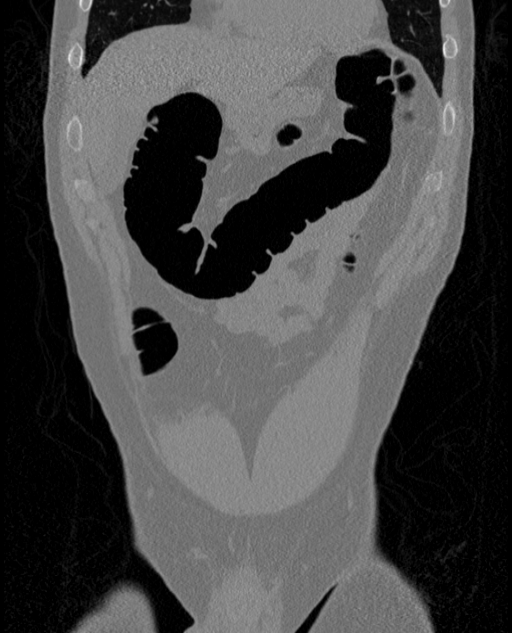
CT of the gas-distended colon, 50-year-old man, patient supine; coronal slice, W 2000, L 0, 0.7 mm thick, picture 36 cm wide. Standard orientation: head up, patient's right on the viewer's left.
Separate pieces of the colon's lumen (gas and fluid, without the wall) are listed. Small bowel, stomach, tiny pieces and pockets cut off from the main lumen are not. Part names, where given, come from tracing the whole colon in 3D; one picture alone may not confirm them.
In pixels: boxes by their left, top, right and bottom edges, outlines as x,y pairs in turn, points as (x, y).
Colon lumen: 3 pieces.
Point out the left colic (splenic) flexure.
On the patient's left, (l=398, t=75, r=413, b=91), 1.0 cm wide, no fluid.
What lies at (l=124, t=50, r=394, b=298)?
Transverse colon near the hepatic flexure, 4.9 cm wide, gas-filled, no fluid.
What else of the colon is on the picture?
Cecum near the ascending colon, on the patient's right, outline (140,309,153,311,162,319,160,323,168,323,174,332,177,344,171,358,148,374,145,374,140,358,140,354,144,350,137,349,134,335,157,322,144,323,135,328,134,312), 2.5 cm wide, gas only.